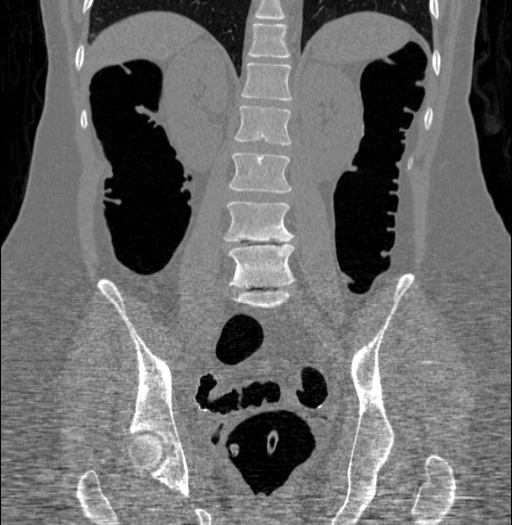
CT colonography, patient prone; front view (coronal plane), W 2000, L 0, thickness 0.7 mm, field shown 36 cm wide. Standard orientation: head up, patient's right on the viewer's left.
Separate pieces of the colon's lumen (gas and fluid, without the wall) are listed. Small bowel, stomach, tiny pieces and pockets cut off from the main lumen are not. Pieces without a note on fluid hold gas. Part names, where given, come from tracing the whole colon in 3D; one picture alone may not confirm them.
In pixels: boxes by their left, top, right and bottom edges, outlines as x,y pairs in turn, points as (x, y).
The open lumen of the colon shows in 7 places.
Stretch from the right colic (hepatic) flexure to the cecum, on the patient's right, at outline (133,60,147,60,159,68,157,108,153,111,139,104,134,109,148,116,146,121,153,121,154,129,161,126,175,151,174,158,182,166,185,179,179,191,187,190,190,196,186,200,189,218,181,239,163,267,150,273,129,268,115,253,104,202,120,205,122,200,105,195,112,191,111,187,105,188,105,181,114,176,113,166,97,135,90,101,90,84,96,73,117,65,129,75,132,71,124,63): 4.9 cm wide. Sigmoid colon, on the patient's right, at outline (208,374,214,380,215,384,209,389,205,397,207,402,213,403,220,397,231,393,234,389,238,395,236,399,238,401,236,403,237,409,227,409,224,414,219,410,214,411,214,408,212,410,206,407,201,407,201,404,199,401,197,401,199,400,196,399,196,396,201,385,201,379,208,378,202,377): 1.1 cm wide, gas, with bright residue at its wall. Sigmoid colon, near the midline, at (l=216, t=314, r=262, b=363): 2.7 cm wide. Rectum, near the midline, at outline (279,411,292,412,304,421,313,436,314,447,281,485,274,486,268,494,261,490,255,493,229,457,236,457,240,446,236,442,227,447,226,444,229,435,243,421,260,413): 4.5 cm wide. Sigmoid colon, near the midline, at (l=241, t=383, r=279, b=408): 1.3 cm wide. Sigmoid colon near the descending colon, on the patient's left, at (l=297, t=368, r=326, b=407): 1.5 cm wide. Descending colon near the splenic flexure, on the patient's left, at outline (409,42,416,43,426,58,422,79,414,81,424,92,416,111,406,105,402,108,412,117,407,128,398,128,404,138,400,140,402,153,394,163,397,178,391,179,397,188,388,191,397,197,396,210,386,212,393,215,394,223,385,230,392,231,394,238,389,250,379,252,383,259,388,256,389,264,376,274,366,291,358,293,348,286,355,280,341,269,337,256,334,194,342,174,358,170,353,161,365,135,361,91,364,69,375,60,394,65,389,56): 3.9 cm wide.